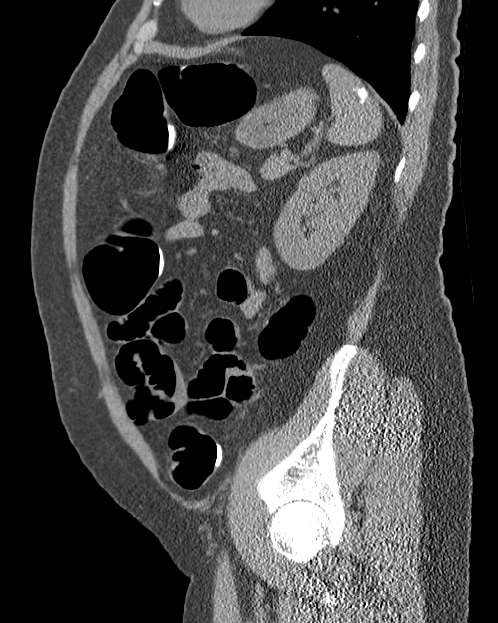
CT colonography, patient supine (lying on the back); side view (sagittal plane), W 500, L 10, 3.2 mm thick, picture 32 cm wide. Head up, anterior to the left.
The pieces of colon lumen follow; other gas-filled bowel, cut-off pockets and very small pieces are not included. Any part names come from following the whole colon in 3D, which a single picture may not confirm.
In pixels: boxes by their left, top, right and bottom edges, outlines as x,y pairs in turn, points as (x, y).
The plane lies 7 cm left of the midline. 5 separate pieces of colon lumen.
1. Loop of colon: (l=84, t=238, r=162, b=314); 3.6 cm wide; under 5% fluid, tagged bright, near 690 HU, up to 3 mm deep, fluid at (l=158, t=249, r=162, b=270).
2. Loop of colon: (l=112, t=70, r=171, b=151); 3.1 cm wide; under 5% fluid, contrast-tagged, about 1060 HU, up to 3 mm deep, fluid at (l=167, t=127, r=171, b=140).
3. Loop of colon: (l=161, t=64, r=254, b=125); 3.8 cm wide; gas-filled, no fluid.
4. Loop of colon: outline (180,428,189,428,209,438,220,447,219,464,216,468,212,468,201,483,194,488,182,485,175,478,175,471,182,463,182,459,174,455,183,453,188,448,185,443,173,447,170,442,172,434); 2.2 cm wide; about 5% fluid, contrast-tagged, about 960 HU, up to 6 mm deep, fluid at (l=212, t=445, r=221, b=468).
5. Loop of colon: outline (297,299,307,300,312,307,312,316,309,322,304,324,304,335,298,339,294,351,285,356,267,356,261,346,262,334,267,330,273,318,289,303); 2.2 cm wide; filled with gas.